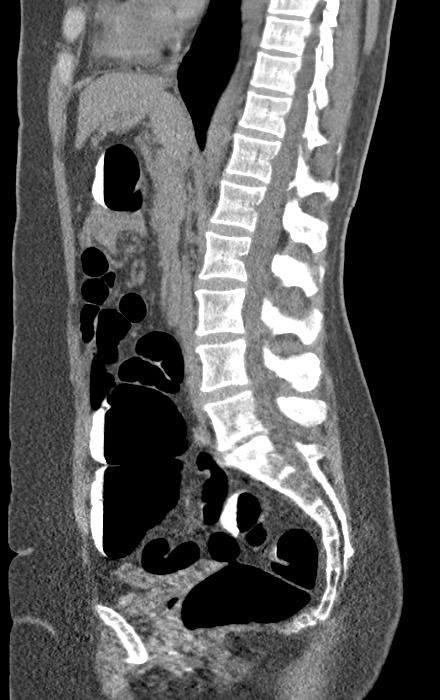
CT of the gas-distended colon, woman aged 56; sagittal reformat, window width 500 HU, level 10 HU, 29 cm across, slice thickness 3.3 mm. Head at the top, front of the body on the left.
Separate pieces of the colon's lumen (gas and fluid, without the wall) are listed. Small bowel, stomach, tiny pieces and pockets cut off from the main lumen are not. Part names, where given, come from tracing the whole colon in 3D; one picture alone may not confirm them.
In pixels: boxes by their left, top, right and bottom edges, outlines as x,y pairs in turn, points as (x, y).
Patient prone (lying on the front): fluid settles along the front wall.
The plane lies in the midline. The open lumen of the colon shows in 6 places.
1. Cecum near the ascending colon: (l=90, t=386, r=185, b=557); 4.9 cm wide; 15% of it is fluid, tagged bright, near 750 HU, up to 12 mm deep, fluid at (l=90, t=410, r=108, b=463) and (l=91, t=466, r=108, b=554).
2. Transverse colon: (l=93, t=146, r=139, b=209); 2.8 cm wide; fluid fills about 20%, tagged (460 HU), up to 11 mm deep, fluid at (l=93, t=153, r=108, b=207).
3. Rectum: (l=184, t=564, r=307, b=627); 3.7 cm wide; gas-filled, no fluid.
4. Sigmoid colon: outline (235,494,238,494,238,500,241,499,242,495,248,495,256,502,258,508,255,512,256,516,253,521,243,529,239,529,238,532,232,532,227,528,239,528,239,522,236,524,224,524,221,521,224,508,229,505,229,499); 1.9 cm wide; 50% of it is fluid, tagged (610 HU), up to 13 mm deep, fluid at (l=221, t=494, r=239, b=524) and (l=227, t=528, r=240, b=532).
5. Sigmoid colon: (l=250, t=530, r=262, b=542); 0.6 cm wide; no fluid.
6. Rectosigmoid region: (l=274, t=530, r=315, b=587); 2.0 cm wide; filled with gas.